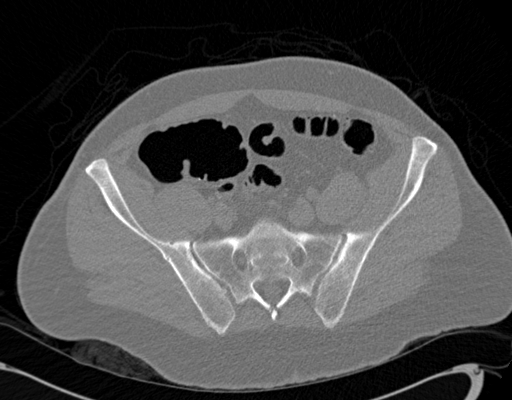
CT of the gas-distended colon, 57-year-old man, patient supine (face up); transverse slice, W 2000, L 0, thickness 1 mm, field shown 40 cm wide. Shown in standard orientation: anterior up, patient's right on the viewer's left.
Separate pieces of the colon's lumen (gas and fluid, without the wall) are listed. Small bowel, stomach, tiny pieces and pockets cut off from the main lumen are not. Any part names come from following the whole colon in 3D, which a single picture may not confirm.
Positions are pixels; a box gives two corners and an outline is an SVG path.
Height: about 6 cm below the top of the iliac crests. The open lumen of the colon shows in 5 places.
Colonic loop, on the patient's right, at x1=139 y1=120 x2=247 y2=181: 3.7 cm wide, gas only. Colonic loop, on the patient's left, at x1=293 y1=117 x2=304 y2=131: 0.9 cm wide, no fluid. Colonic loop, on the patient's left, at x1=311 y1=117 x2=324 y2=135: 0.9 cm wide, gas-filled, no fluid. Colonic loop, on the patient's left, at x1=327 y1=118 x2=337 y2=135: 0.7 cm wide, gas-filled, no fluid. Colonic loop, on the patient's left, at outline M355 120H359L369 124L373 135L372 141L368 143L360 153L354 152V148L348 144L344 139V135L352 126Z: 1.8 cm wide, filled with gas.